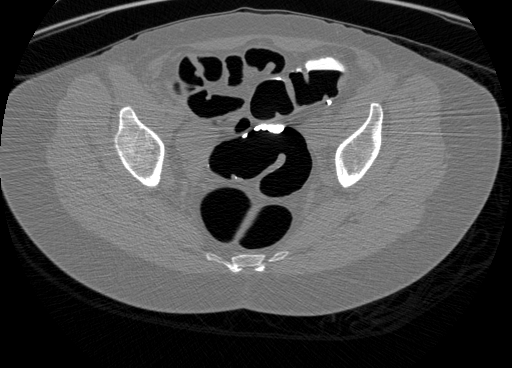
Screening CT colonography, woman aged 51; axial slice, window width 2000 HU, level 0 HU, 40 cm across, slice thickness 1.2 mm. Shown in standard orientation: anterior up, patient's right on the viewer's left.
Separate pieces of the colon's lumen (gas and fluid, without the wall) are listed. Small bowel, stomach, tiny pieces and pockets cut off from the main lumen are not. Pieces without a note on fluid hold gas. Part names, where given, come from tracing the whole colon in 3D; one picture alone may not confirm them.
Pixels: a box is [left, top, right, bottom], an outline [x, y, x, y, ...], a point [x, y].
Patient prone: fluid settles along the front wall.
Level: about 11 cm below the top of the iliac crests. The open lumen of the colon shows in 5 places.
1. Rectum: [201, 188, 249, 241]; 3.2 cm wide.
2. Sigmoid colon, across the midline: outline [260, 124, 290, 127, 304, 139, 311, 167, 301, 186, 288, 194, 272, 196, 260, 188, 262, 179, 285, 163, 287, 156, 283, 152, 249, 178, 235, 173, 225, 177, 210, 166, 216, 146, 239, 137, 245, 139]; 3.0 cm wide; 5% of it is fluid, tagged (2470 HU), up to 9 mm deep, fluid at [253, 124, 283, 135].
3. Upper rectum or lowest sigmoid colon, near the midline: outline [272, 205, 283, 207, 290, 213, 291, 219, 288, 228, 279, 239, 269, 245, 255, 248, 243, 246, 240, 241, 256, 221, 259, 213, 264, 207]; 2.4 cm wide.
4. Sigmoid colon, near the midline: [251, 80, 292, 118]; 2.4 cm wide; gas-filled; some tagged residue lies along the wall.
5. Sigmoid colon, on the patient's left: outline [326, 57, 333, 58, 343, 67, 336, 80, 336, 94, 329, 96, 324, 93, 321, 99, 300, 105, 297, 102, 295, 88, 289, 76, 290, 73, 304, 67, 310, 60]; 2.7 cm wide; fluid fills about 30%, contrast-tagged, about 1040 HU, up to 12 mm deep, fluid at [295, 57, 343, 72].